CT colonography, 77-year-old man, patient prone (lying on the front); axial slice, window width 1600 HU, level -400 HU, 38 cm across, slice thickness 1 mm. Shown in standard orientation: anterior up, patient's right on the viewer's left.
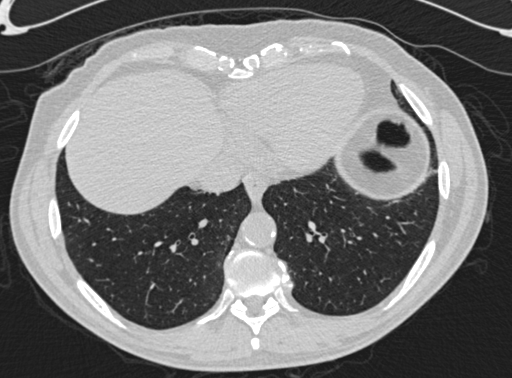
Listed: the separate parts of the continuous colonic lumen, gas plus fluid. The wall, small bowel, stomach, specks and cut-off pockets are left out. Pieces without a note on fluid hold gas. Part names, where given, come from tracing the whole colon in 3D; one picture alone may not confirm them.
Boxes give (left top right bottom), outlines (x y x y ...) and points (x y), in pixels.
Height: about 26 cm above the iliac crests. Colon lumen: 2 pieces.
1. Colonic loop, on the patient's left: (362 152 392 170); 1.2 cm wide.
2. Colonic loop, on the patient's left: (377 122 408 145); 1.6 cm wide.